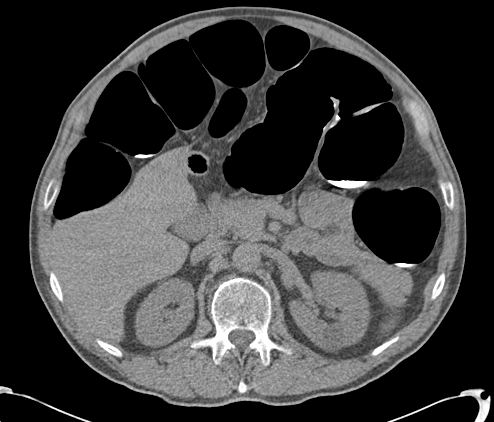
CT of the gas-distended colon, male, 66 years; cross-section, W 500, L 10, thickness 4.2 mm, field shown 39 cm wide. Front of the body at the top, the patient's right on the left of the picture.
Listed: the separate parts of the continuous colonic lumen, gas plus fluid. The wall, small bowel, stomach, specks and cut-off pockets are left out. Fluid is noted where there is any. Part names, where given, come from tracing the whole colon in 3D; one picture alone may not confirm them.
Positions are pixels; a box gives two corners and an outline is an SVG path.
Patient supine (lying on the back): fluid settles along the posterior wall.
The slice lies about 11 cm above the iliac crests. Colon lumen: 7 pieces.
Colonic loop, on the patient's right, at outline M84 140L120 155L128 166L127 181L118 192L97 205L58 217L55 207L70 168L68 161Z: 4.2 cm wide. Colonic loop, on the patient's right, at outline M125 72L138 79L149 102L162 112L173 128L154 152L132 154L86 132L101 96L110 83Z: 4.6 cm wide, gas-filled; some tagged residue lies along the wall. Colonic loop, on the patient's right, at outline M179 41L186 42L213 87L212 100L205 113L195 125L187 128L174 122L140 74L142 67L150 75L148 59Z: 4.3 cm wide. Colonic loop, near the midline, at x1=190 y1=21 x2=263 y2=85: 4.6 cm wide. Colonic loop, on the patient's left, at outline M320 49L344 53L373 67L389 86L390 97L341 116V100L330 94L327 97L332 113L321 127L304 172L288 189L265 193L229 180L226 165L234 145L245 132L265 123L268 90L299 67L311 52Z: 5.4 cm wide. Colonic loop, on the patient's left, at x1=319 y1=104 x2=402 y2=187: 4.9 cm wide, about 5% fluid, tagged (910 HU), up to 7 mm deep, fluid at x1=328 y1=179 x2=367 y2=187. Colonic loop, on the patient's left, at x1=354 y1=189 x2=439 y2=266: 5.5 cm wide, a little fluid, tagged (340 HU), up to 5 mm deep, fluid at x1=393 y1=261 x2=417 y2=266.